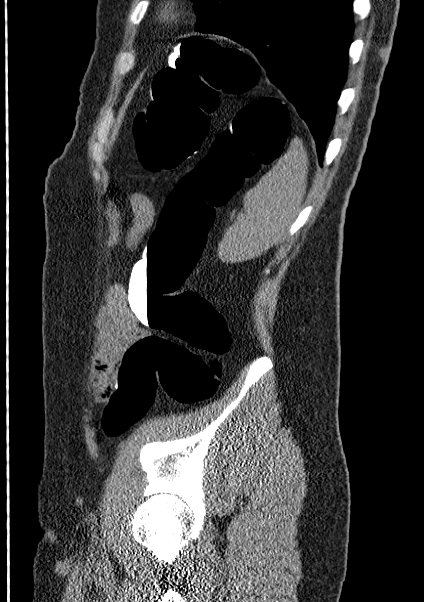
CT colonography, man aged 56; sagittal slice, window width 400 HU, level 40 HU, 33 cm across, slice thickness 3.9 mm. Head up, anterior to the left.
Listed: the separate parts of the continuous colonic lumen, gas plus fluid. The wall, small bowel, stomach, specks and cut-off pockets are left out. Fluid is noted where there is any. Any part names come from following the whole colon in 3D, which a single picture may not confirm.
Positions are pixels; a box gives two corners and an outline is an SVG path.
Patient prone (lying on the front): fluid settles along the anterior wall.
The plane lies 10 cm left of the midline. Colon lumen: 4 pieces.
1. Sigmoid colon near the descending colon: outline M152 337L196 356L216 385L206 396L181 400L167 391L160 371L154 369L151 402L135 420L113 431L105 424V414L119 389L125 355L138 342Z; 3.5 cm wide.
2. Descending colon: outline M225 133L256 161L257 167L241 176L223 202L213 204L199 197L213 209V217L198 258L178 287L160 294L171 299L193 293L204 300L224 324L227 342L219 350L145 325L130 306L128 289L131 272L143 258L170 196Z; 4.0 cm wide; fluid fills about 10%, tagged bright, near 800 HU, up to 17 mm deep, fluid at x1=128 y1=251 x2=149 y2=326.
3. Splenic flexure running into the transverse colon: outline M195 37L201 46L209 42L224 50H236L241 59L243 55L250 59L258 69L257 79L246 89L229 91L221 85L216 87L195 70V77L214 92L216 104L209 111L198 103L195 105L208 121L207 130L190 154L168 168L140 151L134 126L140 116L142 123L150 122L148 109L152 102H167L155 98L154 80L166 69L183 74L169 65V57L179 43Z; 4.2 cm wide; under 5% fluid, contrast-tagged, about 640 HU, up to 11 mm deep, fluid at x1=169 y1=43 x2=182 y2=68.
4. Descending colon: x1=233 y1=99 x2=288 y2=161; 3.9 cm wide.